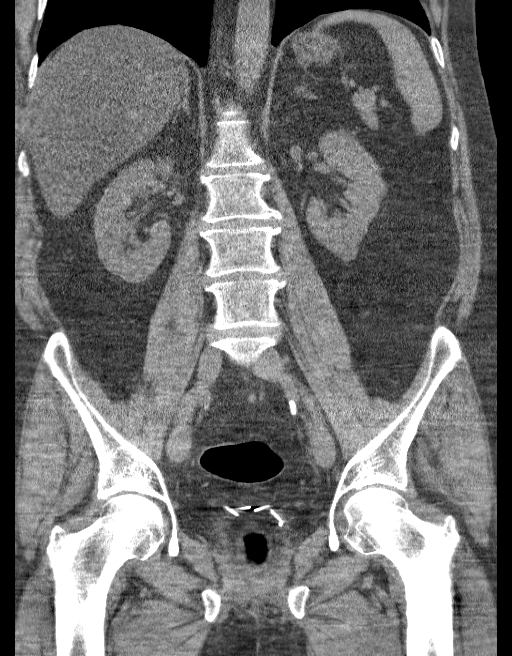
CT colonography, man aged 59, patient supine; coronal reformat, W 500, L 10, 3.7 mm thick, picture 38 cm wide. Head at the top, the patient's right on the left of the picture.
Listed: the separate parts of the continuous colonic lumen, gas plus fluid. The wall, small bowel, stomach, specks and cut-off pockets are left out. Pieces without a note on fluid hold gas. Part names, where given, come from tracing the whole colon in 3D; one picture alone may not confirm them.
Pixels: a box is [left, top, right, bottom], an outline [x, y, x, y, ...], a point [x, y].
The open lumen of the colon shows in 2 places.
1. Loop of colon, near the midline: [201, 443, 279, 481]; 2.7 cm wide.
2. Loop of colon, near the midline: [248, 539, 261, 560]; 0.7 cm wide.